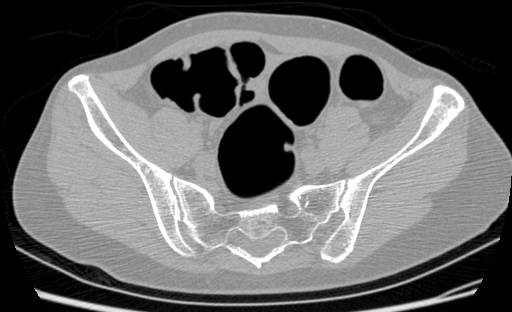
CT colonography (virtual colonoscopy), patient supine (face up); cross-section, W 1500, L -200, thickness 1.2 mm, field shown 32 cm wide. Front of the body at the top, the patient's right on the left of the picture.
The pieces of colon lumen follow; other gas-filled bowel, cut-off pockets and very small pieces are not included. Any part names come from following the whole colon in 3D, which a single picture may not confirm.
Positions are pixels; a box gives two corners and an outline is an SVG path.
Height: about 6 cm below the iliac crests. 6 separate pieces of colon lumen.
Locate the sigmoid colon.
Sigmoid colon near the rectum, near the midline, x1=218 y1=106 x2=293 y2=196, 4.1 cm wide, no fluid; on the patient's left, x1=269 y1=56 x2=329 y2=125, 3.6 cm wide, gas-filled, no fluid; on the patient's left, x1=340 y1=56 x2=382 y2=99, 2.5 cm wide, no fluid.
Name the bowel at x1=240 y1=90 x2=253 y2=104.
Cecum, 0.6 cm wide, no fluid.
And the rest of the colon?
Cecum near the ascending colon, on the patient's right, outline M213 48L223 50L225 66L236 81L234 104L223 115L204 111L200 106L199 92L191 96L193 109L190 111L158 93L151 81L156 66L180 59L181 69L185 72L192 64L191 55Z, 2.5 cm wide, gas-filled, no fluid.
Cecum, near the midline, x1=231 y1=42 x2=264 y2=80, 1.8 cm wide, no fluid.